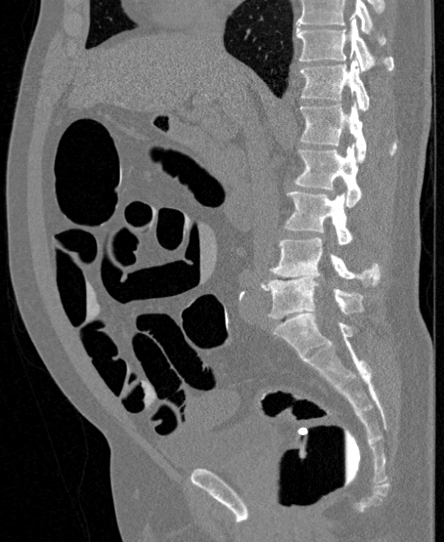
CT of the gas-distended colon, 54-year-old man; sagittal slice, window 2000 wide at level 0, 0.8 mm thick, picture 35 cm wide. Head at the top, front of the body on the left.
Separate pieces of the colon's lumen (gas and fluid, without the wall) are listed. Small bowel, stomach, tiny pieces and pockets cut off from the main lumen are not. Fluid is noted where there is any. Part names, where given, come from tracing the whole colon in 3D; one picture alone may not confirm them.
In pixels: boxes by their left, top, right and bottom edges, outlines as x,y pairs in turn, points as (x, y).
Position: supine (face up), as the fluid layers on the back side.
The plane lies 1 cm right of the midline. Colon lumen: 5 pieces.
| Part | Place | Width | Content |
| --- | --- | --- | --- |
| transverse colon | (l=54, t=119, r=118, b=224) | 5.0 cm | gas, with bright residue at its wall |
| right colic (hepatic) flexure running into the ascending colon | outline (153,149,177,152,191,159,219,183,224,195,222,202,217,206,201,203,188,184,180,181,178,174,173,176,163,168,160,160,155,161,152,158) | 2.1 cm | gas |
| sigmoid colon | (l=182, t=295, r=226, b=347) | 3.2 cm | gas, with bright residue at its wall |
| rectosigmoid region | outline (278,391,286,394,289,393,293,403,305,400,312,403,325,413,321,416,298,419,293,413,292,405,289,405,274,415,265,413,262,401,267,395) | 1.6 cm | gas-filled; some tagged residue lies along the wall |
| rectum | (l=280, t=426, r=359, b=505) | 4.1 cm | 15% of it is fluid, tagged bright, near 1100 HU, up to 14 mm deep, fluid at (l=342, t=429, r=359, b=486) |